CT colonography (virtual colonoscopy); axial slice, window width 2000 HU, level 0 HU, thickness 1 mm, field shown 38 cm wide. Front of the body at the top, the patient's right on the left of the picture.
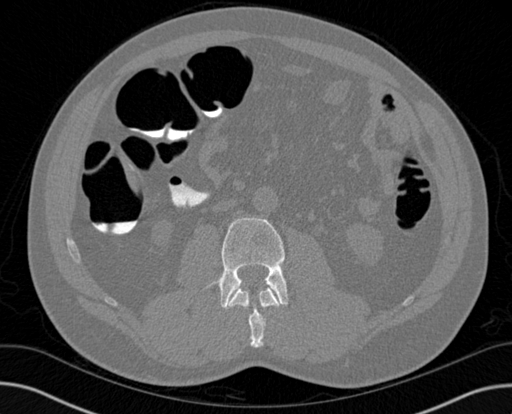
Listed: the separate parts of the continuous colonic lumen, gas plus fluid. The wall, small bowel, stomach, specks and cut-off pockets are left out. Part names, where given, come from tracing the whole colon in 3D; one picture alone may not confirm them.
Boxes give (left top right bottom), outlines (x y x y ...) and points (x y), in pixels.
Position: supine (face up), as the fluid layers on the posterior side.
The slice lies about 5 cm above the top of the iliac crests. 6 separate pieces of colon lumen.
1. Ascending colon, on the patient's right: outline (112 157 117 158 128 187 141 203 135 224 123 233 101 231 94 225 90 215 91 202 82 185 84 174 96 173); 3.5 cm wide; 15% of it is fluid, tagged (920 HU), up to 11 mm deep, fluid at (93 219 136 233).
2. Ascending colon, on the patient's right: (85 142 109 168); 1.3 cm wide; gas-filled, no fluid.
3. Transverse colon, on the patient's right: (116 69 196 141); 4.5 cm wide; fluid fills about 15%, contrast-tagged, about 1040 HU, fluid at outline (170 121 171 127 174 129 194 129 195 131 194 133 176 141 172 141 166 137 152 138 139 131 136 131 139 128 143 130 160 129 165 123).
4. Ascending colon, on the patient's right: (121 137 153 168); 1.8 cm wide; no fluid.
5. Transverse colon, on the patient's right: (181 47 251 116); 4.1 cm wide; about 5% fluid, contrast-tagged, about 1220 HU, up to 8 mm deep, fluid at (204 106 223 116).
6. Descending colon, on the patient's left: (396 166 429 227); 2.1 cm wide; filled with gas.